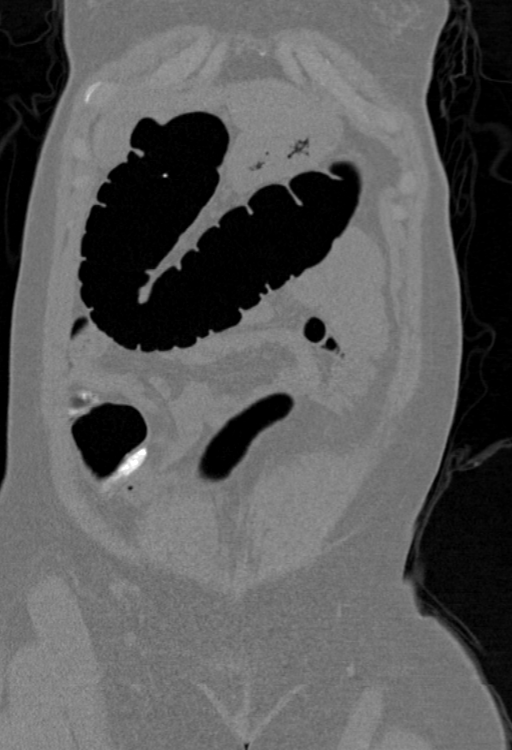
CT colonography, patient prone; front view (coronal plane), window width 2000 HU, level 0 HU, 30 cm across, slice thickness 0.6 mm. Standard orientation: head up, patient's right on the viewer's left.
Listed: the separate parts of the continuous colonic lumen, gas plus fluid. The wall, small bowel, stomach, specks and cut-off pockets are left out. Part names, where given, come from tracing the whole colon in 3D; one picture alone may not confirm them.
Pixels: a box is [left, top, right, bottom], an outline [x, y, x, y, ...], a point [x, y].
The open lumen of the colon shows in 3 places.
Cecum, on the patient's right, at [72, 404, 146, 477]: 3.2 cm wide, about 10% fluid, tagged (840 HU), fluid at [111, 448, 146, 476]. Transverse colon running into the hepatic flexure, across the midline, at outline [195, 112, 217, 117, 226, 131, 226, 148, 215, 167, 218, 179, 171, 248, 154, 268, 143, 270, 148, 278, 137, 288, 139, 305, 149, 300, 166, 270, 180, 270, 184, 255, 200, 250, 199, 240, 220, 227, 224, 214, 243, 206, 251, 216, 249, 201, 264, 187, 278, 184, 302, 206, 292, 179, 319, 172, 342, 180, 331, 169, 346, 164, 357, 176, 356, 204, 322, 259, 275, 289, 265, 282, 266, 293, 259, 292, 256, 304, 237, 307, 237, 323, 209, 328, 188, 346, 142, 350, 137, 343, 130, 349, 98, 327, 91, 317, 94, 307, 82, 298, 79, 270, 87, 259, 82, 254, 87, 221, 93, 206, 107, 205, 98, 193, 111, 182, 109, 173, 127, 163, 130, 152, 145, 155, 131, 144, 137, 124, 151, 119, 165, 126]: 5.2 cm wide, no fluid. Sigmoid colon, near the midline, at outline [274, 395, 288, 396, 291, 403, 287, 412, 254, 434, 238, 461, 224, 476, 208, 476, 202, 468, 202, 460, 215, 437, 232, 419]: 1.9 cm wide, gas-filled, no fluid.